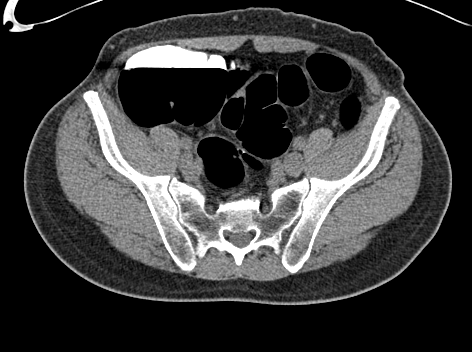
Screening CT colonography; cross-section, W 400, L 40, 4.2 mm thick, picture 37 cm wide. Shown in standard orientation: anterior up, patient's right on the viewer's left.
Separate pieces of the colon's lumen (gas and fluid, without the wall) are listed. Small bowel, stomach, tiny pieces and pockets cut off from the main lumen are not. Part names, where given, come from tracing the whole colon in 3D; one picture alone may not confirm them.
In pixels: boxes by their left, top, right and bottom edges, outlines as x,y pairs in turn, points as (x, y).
The fluid lies against the anterior wall of the bowel, so the patient is prone.
The slice lies about 7 cm below the iliac crests. 6 separate pieces of colon lumen.
1. Colon, on the patient's right: (l=119, t=46, r=239, b=125); 4.5 cm wide; fluid fills about 25%, contrast-tagged, about 750 HU, up to 20 mm deep, fluid at (l=125, t=46, r=235, b=71).
2. Colon, near the midline: (l=198, t=138, r=242, b=184); 2.2 cm wide; no fluid.
3. Colon, near the midline: outline (263,76,274,79,275,97,259,110,278,106,284,114,279,129,287,130,290,135,286,147,268,157,248,149,244,144,245,140,238,135,247,119,248,88); 2.9 cm wide; gas-filled, no fluid.
4. Colon, on the patient's left: (l=279, t=66, r=305, b=104); 1.9 cm wide; gas-filled, no fluid.
5. Colon, on the patient's left: (l=308, t=54, r=349, b=90); 2.5 cm wide; filled with gas.
6. Colon, on the patient's left: (l=343, t=103, r=356, b=122); 1.0 cm wide; gas-filled, no fluid.